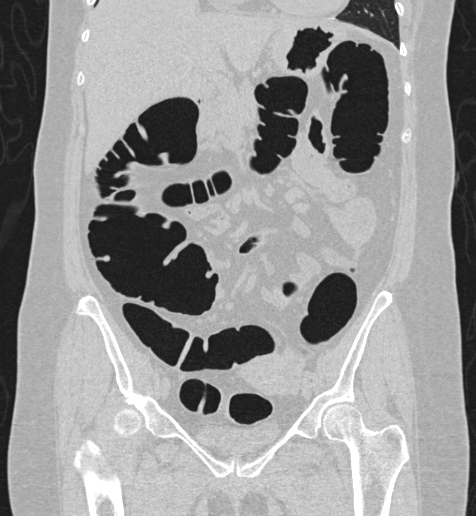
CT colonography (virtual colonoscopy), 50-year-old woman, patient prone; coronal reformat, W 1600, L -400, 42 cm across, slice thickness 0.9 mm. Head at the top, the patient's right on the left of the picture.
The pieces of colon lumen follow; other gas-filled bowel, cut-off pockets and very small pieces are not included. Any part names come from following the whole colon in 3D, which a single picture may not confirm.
In pixels: boxes by their left, top, right and bottom edges, outlines as x,y pairs in turn, points as (x, y).
The open lumen of the colon shows in 13 places.
1. Cecum near the ascending colon, on the patient's right: outline (101,205,131,207,139,218,157,214,164,218,160,226,165,229,172,222,179,223,185,237,163,258,162,265,167,266,189,244,202,248,210,268,204,277,217,275,210,307,199,314,183,313,157,306,153,299,145,301,141,295,127,296,117,291,96,262,108,262,111,257,96,257,88,237,92,220,102,222,108,218,94,215); 5.1 cm wide; gas only.
2. Transverse colon running into the hepatic flexure, on the patient's right: outline (177,97,191,100,197,108,196,147,192,158,183,163,170,162,169,153,162,151,156,156,160,164,130,160,112,175,113,178,126,177,125,184,109,186,114,190,102,196,96,177,97,169,102,168,100,162,108,161,108,152,120,158,113,148,117,141,135,157,123,137,126,130,134,123,139,135,147,141,148,135,139,116,151,106); 4.3 cm wide; gas-filled, no fluid.
3. Transverse colon, on the patient's right: (l=115, t=190, r=134, b=199); 0.8 cm wide; filled with gas.
4. Sigmoid colon, on the patient's right: outline (127,303,150,309,169,323,173,329,182,329,187,332,188,337,174,365,160,358,131,327,123,311,123,306); 2.8 cm wide; no fluid.
5. Transverse colon, on the patient's right: (l=163, t=184, r=191, b=206); 1.9 cm wide; filled with gas.
6. Sigmoid colon, near the midline: outline (244,326,264,329,273,341,272,350,257,354,241,363,233,361,229,368,180,368,196,337,202,340,201,347,206,353,209,348,208,339,212,335,224,329,233,328,239,331); 2.9 cm wide; gas only.
7. Sigmoid colon, on the patient's right: (l=180, t=379, r=219, b=413); 2.0 cm wide; gas only.
8. Transverse colon, on the patient's right: (l=193, t=181, r=207, b=202); 1.1 cm wide; gas only.
9. Transverse colon, near the midline: (l=212, t=172, r=230, b=193); 1.4 cm wide; no fluid.
10. Sigmoid colon, near the midline: (l=229, t=394, r=271, b=423); 2.6 cm wide; no fluid.
11. Transverse colon, on the patient's left: outline (286,76,301,79,307,89,299,113,292,108,285,110,289,114,272,112,276,116,296,119,295,134,286,135,294,138,295,143,288,155,276,153,279,158,276,166,261,173,251,165,251,160,257,156,256,140,262,139,258,126,266,125,261,120,259,108,266,108,258,102,255,90,259,85,268,88,266,82,272,77); 2.9 cm wide; no fluid.
12. Junction of the sigmoid and descending colon, on the patient's left: (l=301, t=273, r=356, b=342); 3.8 cm wide; gas-filled, no fluid.
13. Descending colon running into the left colic (splenic) flexure, on the patient's left: (l=323, t=41, r=387, b=172); 4.4 cm wide; filled with gas.